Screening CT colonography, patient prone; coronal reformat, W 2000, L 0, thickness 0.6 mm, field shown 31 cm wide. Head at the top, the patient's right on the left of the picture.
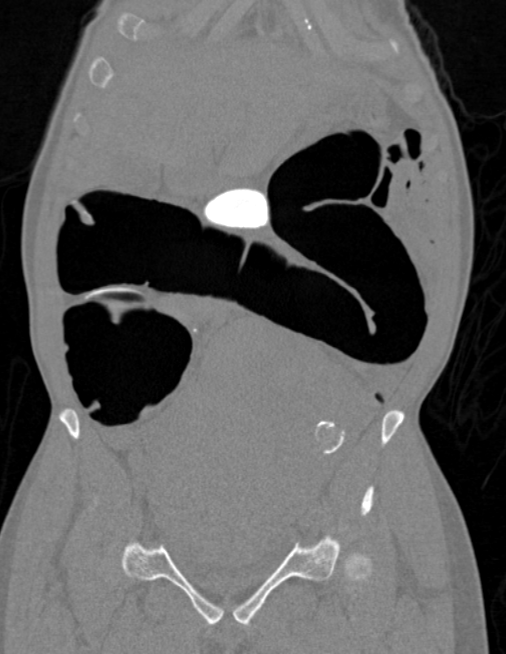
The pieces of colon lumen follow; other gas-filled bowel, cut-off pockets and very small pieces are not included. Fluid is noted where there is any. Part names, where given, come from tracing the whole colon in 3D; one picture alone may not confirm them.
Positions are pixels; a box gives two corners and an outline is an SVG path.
2 separate pieces of colon lumen.
1. Colonic loop, across the midline: outline M351 132L368 134L378 146L368 194L324 197L300 208L307 213L325 205H363L400 241L426 316L418 344L406 358L363 361L236 299L159 290L147 280L79 293L63 289L57 248L66 208L93 226L81 198L110 192L178 206L195 215L202 230L236 236L243 245L238 273L251 245L258 244L283 257L286 268L325 275L357 300L373 335L376 312L360 292L280 237L269 221L224 227L205 214L208 202L232 189L266 197L272 176L289 158L325 137Z; 5.2 cm wide; about 5% fluid, tagged (1200 HU), fluid at x1=205 y1=189 x2=271 y2=227.
2. Colonic loop, on the patient's right: x1=64 y1=303 x2=191 y2=425; 5.2 cm wide.